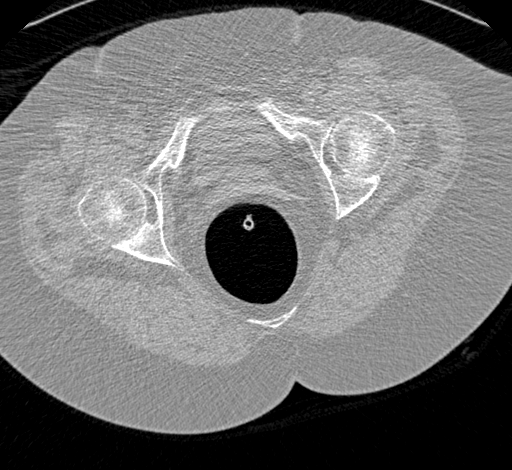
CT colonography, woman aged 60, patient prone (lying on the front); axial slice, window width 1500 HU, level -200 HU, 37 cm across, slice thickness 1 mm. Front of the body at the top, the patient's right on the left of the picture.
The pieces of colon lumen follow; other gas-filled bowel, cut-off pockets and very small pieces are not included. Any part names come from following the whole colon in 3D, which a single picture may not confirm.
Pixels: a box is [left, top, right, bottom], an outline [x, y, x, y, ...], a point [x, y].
The slice lies about 13 cm below the top of the iliac crests. Colon lumen: one piece.
Rectum, near the midline, at [206, 204, 296, 303]: 6.3 cm wide, filled with gas.